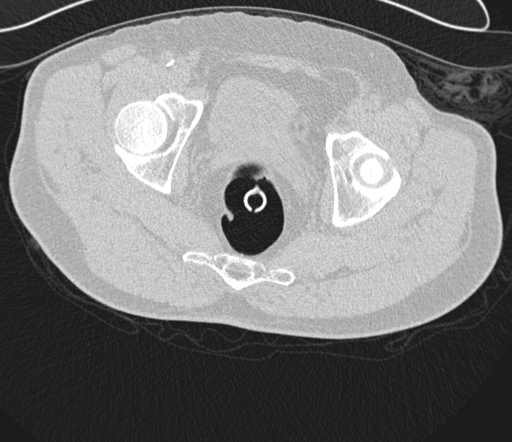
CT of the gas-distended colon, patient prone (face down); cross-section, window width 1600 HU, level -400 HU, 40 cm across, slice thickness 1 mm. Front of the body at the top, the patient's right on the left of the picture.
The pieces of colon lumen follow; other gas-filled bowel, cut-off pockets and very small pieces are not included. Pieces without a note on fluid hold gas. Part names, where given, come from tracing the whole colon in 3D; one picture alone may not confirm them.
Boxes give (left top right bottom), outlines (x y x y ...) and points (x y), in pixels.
Height: about 12 cm below the iliac crests. One piece of colon lumen.
1. Rectum, near the midline: outline (253 166 255 172 251 171 251 177 256 182 264 177 276 192 282 207 283 221 280 233 271 244 260 252 249 254 231 245 223 230 222 218 225 215 229 222 234 218 225 200 228 185 242 176 240 169) (without the non-lumen island at outline (255 183 257 183 265 192 267 197 267 204 260 212 257 213 254 213 252 211 249 212 244 207 242 202 242 198 245 192 253 187)); 3.2 cm wide; gas, with bright residue at its wall.